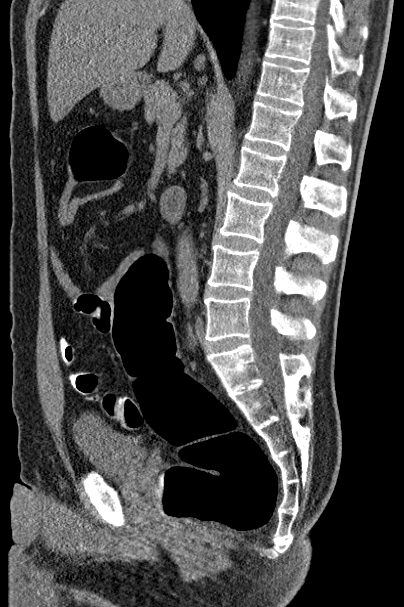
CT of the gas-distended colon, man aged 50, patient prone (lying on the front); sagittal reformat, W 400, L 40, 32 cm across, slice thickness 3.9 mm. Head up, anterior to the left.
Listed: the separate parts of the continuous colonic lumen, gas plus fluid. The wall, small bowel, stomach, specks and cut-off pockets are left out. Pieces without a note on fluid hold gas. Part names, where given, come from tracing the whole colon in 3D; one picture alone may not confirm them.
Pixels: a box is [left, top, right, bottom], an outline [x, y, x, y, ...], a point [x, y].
The plane lies in the midline. Colon lumen: 3 pieces.
Transverse colon at [71, 127, 124, 178]: 3.5 cm wide. Sigmoid colon near the rectum at outline [149, 256, 160, 260, 166, 271, 171, 305, 163, 320, 172, 330, 172, 356, 180, 362, 179, 372, 223, 408, 233, 422, 230, 429, 176, 444, 159, 433, 144, 414, 135, 391, 135, 383, 142, 376, 128, 372, 113, 330, 119, 285, 134, 264]: 4.8 cm wide. Rectum at [165, 433, 276, 528]: 4.8 cm wide.